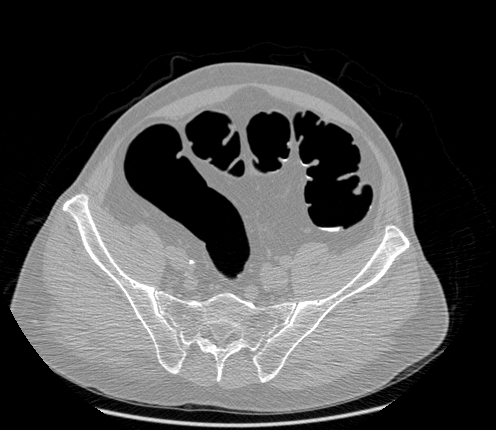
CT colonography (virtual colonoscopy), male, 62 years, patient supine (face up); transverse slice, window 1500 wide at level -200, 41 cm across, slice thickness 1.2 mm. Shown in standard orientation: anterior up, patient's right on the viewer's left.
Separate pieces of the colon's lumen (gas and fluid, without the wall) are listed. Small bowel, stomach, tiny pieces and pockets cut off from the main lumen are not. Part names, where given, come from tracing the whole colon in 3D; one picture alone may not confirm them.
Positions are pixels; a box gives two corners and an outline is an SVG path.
Level: about 7 cm below the iliac crests. Colon lumen: 5 pieces.
Sigmoid colon near the rectum, on the patient's right, at outline M159 124L172 127L179 136L181 149L175 158L185 157L206 186L237 211L248 256L235 276L219 270L202 239L130 185L124 168L129 146L144 130Z: 4.4 cm wide, gas only. Sigmoid colon, on the patient's right, at outline M205 111L222 114L230 121L226 124L229 132L221 140L222 146L227 144L235 132L238 134V155L225 169L211 163L210 156L206 158L198 156L192 149L193 142L187 136V124Z: 2.9 cm wide, no fluid. Sigmoid colon, near the midline, at x1=229 y1=161 x2=243 y2=175: 0.9 cm wide, gas only. Sigmoid colon, near the midline, at x1=247 y1=112 x2=289 y2=171: 3.2 cm wide, gas-filled, no fluid. Sigmoid colon near the descending colon, on the patient's left, at outline M307 111L318 117L316 126L322 121L324 126L333 124L348 133L350 143L358 149L357 169L335 179L358 177L351 192L360 195L367 185L371 201L365 214L347 227L317 225L308 212L312 204L305 200V186L313 177L307 174V169L320 161L314 158L303 162L299 147L304 136L300 134L297 140L294 127L296 114L300 113L302 118Z: 3.6 cm wide, gas-filled; some tagged residue lies along the wall.